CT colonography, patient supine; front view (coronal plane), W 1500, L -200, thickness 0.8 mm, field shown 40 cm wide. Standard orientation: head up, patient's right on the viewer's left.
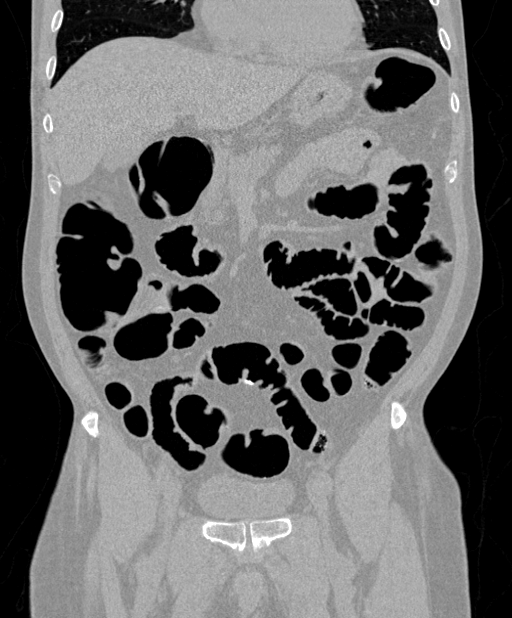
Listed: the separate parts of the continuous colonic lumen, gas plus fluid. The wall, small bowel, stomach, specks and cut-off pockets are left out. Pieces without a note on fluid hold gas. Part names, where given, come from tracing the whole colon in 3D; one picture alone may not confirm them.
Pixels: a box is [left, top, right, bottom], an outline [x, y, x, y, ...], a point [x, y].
11 separate pieces of colon lumen.
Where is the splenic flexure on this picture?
On the patient's left, outline [390, 57, 428, 68, 434, 75, 434, 82, 406, 106, 395, 105, 394, 110, 385, 111, 383, 108, 379, 110, 372, 106, 366, 96, 369, 87, 374, 91, 383, 83, 382, 78, 376, 76, 376, 70, 383, 60], 3.2 cm wide.
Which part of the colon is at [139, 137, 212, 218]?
Transverse colon running into the right colic (hepatic) flexure, 4.1 cm wide.
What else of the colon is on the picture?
Ascending colon near the right colic (hepatic) flexure, on the patient's right, [57, 202, 141, 329], 4.3 cm wide.
Cecum, on the patient's right, [114, 313, 171, 359], 3.0 cm wide.
Right colic (hepatic) flexure, on the patient's right, [130, 166, 138, 190], 0.7 cm wide.
Sigmoid colon, on the patient's right, outline [188, 395, 199, 396, 206, 402, 202, 410, 204, 414, 211, 414, 213, 409, 217, 409, 224, 417, 218, 426, 217, 438, 211, 445, 203, 447, 195, 442, 180, 427, 177, 421, 177, 405, 182, 398], 2.3 cm wide.
Sigmoid colon, on the patient's right, [202, 361, 212, 378], 0.6 cm wide.
Sigmoid colon, near the midline, outline [241, 343, 263, 346, 269, 352, 264, 362, 268, 365, 274, 359, 277, 363, 276, 371, 284, 377, 282, 387, 290, 391, 315, 427, 307, 448, 301, 448, 294, 441, 294, 426, 286, 428, 283, 416, 277, 411, 288, 399, 277, 403, 271, 400, 280, 387, 273, 388, 273, 383, 263, 387, 262, 379, 247, 379, 250, 371, 247, 367, 241, 369, 241, 377, 235, 383, 228, 384, 219, 378, 212, 357, 213, 349], 2.2 cm wide, gas-filled; some tagged residue lies along the wall.
Sigmoid colon, near the midline, [223, 430, 288, 476], 3.1 cm wide.
Sigmoid-descending junction, on the patient's left, outline [389, 330, 399, 334, 405, 340, 405, 349, 410, 354, 404, 359, 404, 363, 400, 367, 388, 372, 389, 378, 380, 385, 365, 371, 370, 362, 370, 353, 379, 341, 379, 337, 383, 337], 2.6 cm wide.
Descending colon, on the patient's left, outline [435, 240, 437, 240, 442, 252, 444, 254, 447, 254, 450, 257, 450, 259, 437, 259, 435, 265, 431, 265, 429, 263, 419, 260, 415, 253, 416, 250, 422, 245, 425, 245, 427, 242], 1.5 cm wide.